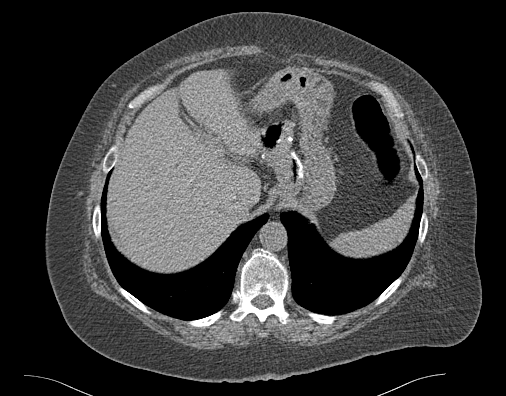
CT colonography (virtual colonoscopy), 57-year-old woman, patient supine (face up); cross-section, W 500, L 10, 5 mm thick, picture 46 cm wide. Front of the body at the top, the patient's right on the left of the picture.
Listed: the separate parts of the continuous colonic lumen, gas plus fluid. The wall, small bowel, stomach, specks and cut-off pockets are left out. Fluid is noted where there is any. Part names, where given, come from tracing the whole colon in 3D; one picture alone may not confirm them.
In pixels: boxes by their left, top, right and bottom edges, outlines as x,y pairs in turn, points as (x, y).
The slice lies about 18 cm above the top of the iliac crests. Colon lumen: 2 pieces.
Left colic (splenic) flexure, on the patient's left, at (l=354, t=96, r=389, b=149): 2.5 cm wide. Left colic (splenic) flexure, on the patient's left, at outline (386,151,391,151,389,155,396,159,394,161,394,164,392,165,394,167,392,169,385,169,385,166,382,164,380,159,383,157,380,154): 1.0 cm wide.